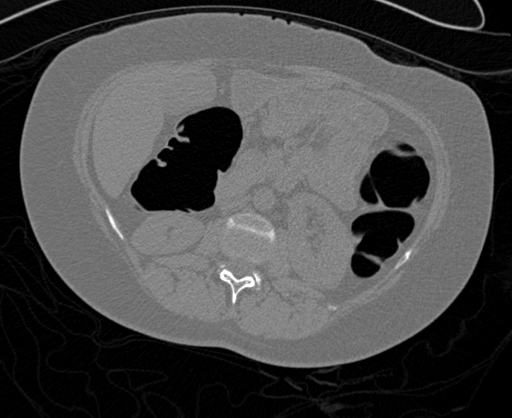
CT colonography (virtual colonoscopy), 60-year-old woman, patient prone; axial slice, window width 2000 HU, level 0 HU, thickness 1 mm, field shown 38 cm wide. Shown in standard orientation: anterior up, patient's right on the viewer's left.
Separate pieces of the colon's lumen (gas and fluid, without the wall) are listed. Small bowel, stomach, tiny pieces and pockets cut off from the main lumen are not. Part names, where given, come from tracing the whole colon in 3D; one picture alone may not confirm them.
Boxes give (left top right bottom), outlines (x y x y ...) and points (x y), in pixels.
The slice lies about 8 cm above the top of the iliac crests. Colon lumen: 4 pieces.
| Part | Side | Place | Width | Content |
| --- | --- | --- | --- | --- |
| right colic (hepatic) flexure running into the ascending colon | on the patient's right | outline (216 107 237 115 241 138 226 169 216 169 212 204 199 210 185 207 187 211 145 208 131 191 141 170 152 160 165 167 167 162 158 155 163 149 174 149 169 141 175 138 180 143 190 142 188 136 179 134 185 127 179 124 188 116) | 3.9 cm | gas only |
| descending colon | on the patient's left | outline (356 253 377 265 379 267 378 269 369 276 361 276 355 273 351 265 352 257) | 1.4 cm | filled with gas |
| descending colon | on the patient's left | (352 211 413 259) | 2.6 cm | no fluid |
| transverse colon | on the patient's left | (360 151 428 206) | 3.4 cm | gas-filled, no fluid |